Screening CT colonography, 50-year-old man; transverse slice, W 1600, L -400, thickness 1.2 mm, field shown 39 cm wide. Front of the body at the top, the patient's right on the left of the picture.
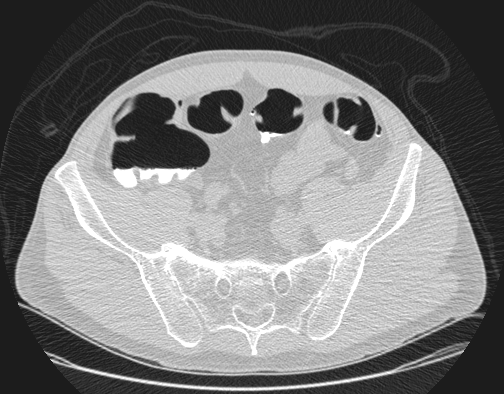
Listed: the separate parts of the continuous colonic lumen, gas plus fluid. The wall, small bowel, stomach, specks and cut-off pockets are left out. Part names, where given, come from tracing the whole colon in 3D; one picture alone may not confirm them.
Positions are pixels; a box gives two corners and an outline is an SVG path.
The fluid lies against the posterior wall of the bowel, so the patient is supine.
Level: about 8 cm below the iliac crests. The open lumen of the colon shows in 5 places.
| Part | Side | Place | Width | Content |
| --- | --- | --- | --- | --- |
| loop of colon | on the patient's right | outline M144 93L169 99L174 109L164 123L196 135L208 148V157L197 171L184 178L174 175L167 182H160L152 175L138 179L133 186H124L114 173V147L118 142L133 141L136 136L118 134L115 128Z | 4.1 cm | 20% of it is fluid, tagged bright, near 780 HU, up to 17 mm deep, fluid at x1=114 y1=165 x2=200 y2=186 |
| loop of colon | on the patient's right | x1=188 y1=90 x2=242 y2=132 | 2.2 cm | no fluid |
| loop of colon | near the midline | x1=255 y1=89 x2=302 y2=132 | 2.4 cm | gas-filled; some tagged residue lies along the wall |
| loop of colon | on the patient's left | x1=324 y1=103 x2=332 y2=121 | 0.7 cm | gas-filled, no fluid |
| loop of colon | on the patient's left | x1=338 y1=98 x2=374 y2=139 | 1.7 cm | gas only |